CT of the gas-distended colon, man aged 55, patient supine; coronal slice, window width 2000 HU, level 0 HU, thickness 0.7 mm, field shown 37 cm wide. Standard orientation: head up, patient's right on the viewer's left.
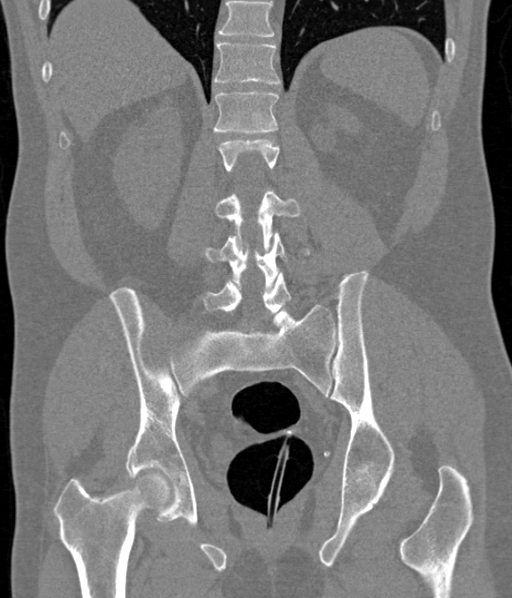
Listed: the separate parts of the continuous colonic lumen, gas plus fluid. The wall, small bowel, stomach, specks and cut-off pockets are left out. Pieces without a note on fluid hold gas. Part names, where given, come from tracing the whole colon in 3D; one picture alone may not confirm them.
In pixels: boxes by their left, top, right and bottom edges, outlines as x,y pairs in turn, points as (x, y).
The open lumen of the colon shows in 4 places.
Rectum, near the midline, at outline (282,437,281,446,275,455,277,459,269,492,265,497,266,515,244,505,234,497,229,487,228,471,231,462,241,451,252,445): 3.1 cm wide. Upper rectum or lowest sigmoid colon, near the midline, at (l=232, t=382, r=299, b=432): 3.5 cm wide. Colon, on the patient's left, at (l=271, t=465, r=281, b=513): 0.2 cm wide, gas, with bright residue at its wall. Rectum at outline (292,437,301,440,310,451,312,470,310,477,304,485,290,499,282,503,278,509,281,501,280,492,286,463,290,458,290,444,287,441): 1.9 cm wide.